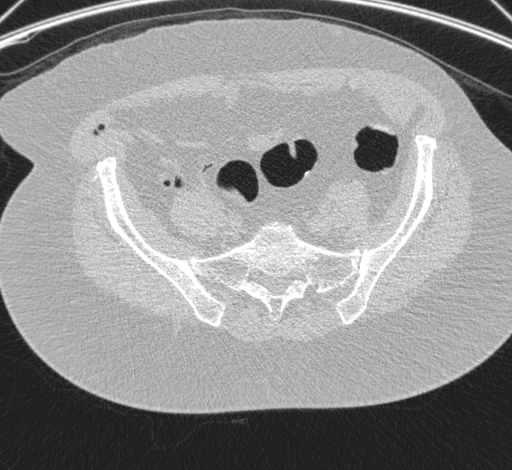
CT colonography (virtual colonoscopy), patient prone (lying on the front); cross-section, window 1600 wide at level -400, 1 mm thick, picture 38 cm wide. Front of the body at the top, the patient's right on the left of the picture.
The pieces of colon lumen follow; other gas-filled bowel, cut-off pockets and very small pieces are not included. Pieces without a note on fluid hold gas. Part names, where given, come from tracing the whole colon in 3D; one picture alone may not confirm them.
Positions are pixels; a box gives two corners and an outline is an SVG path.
The slice lies about 4 cm below the top of the iliac crests. 3 separate pieces of colon lumen.
1. Sigmoid colon, near the midline: outline M235 161L247 163L254 172L257 181V191L251 200H248L233 185L225 186L218 182V179L220 178L218 176L221 169L230 162L233 163Z; 1.9 cm wide.
2. Sigmoid colon, near the midline: x1=261 y1=140 x2=316 y2=186; 2.4 cm wide.
3. Junction of the sigmoid and descending colon, on the patient's left: x1=355 y1=127 x2=397 y2=170; 2.7 cm wide.